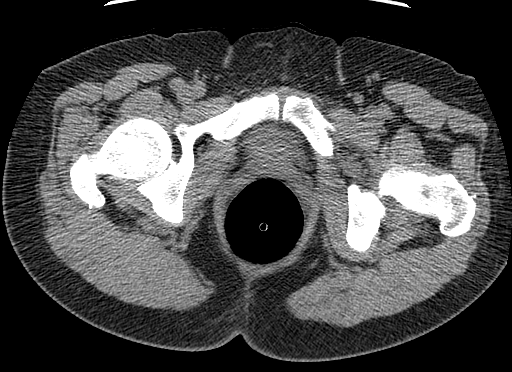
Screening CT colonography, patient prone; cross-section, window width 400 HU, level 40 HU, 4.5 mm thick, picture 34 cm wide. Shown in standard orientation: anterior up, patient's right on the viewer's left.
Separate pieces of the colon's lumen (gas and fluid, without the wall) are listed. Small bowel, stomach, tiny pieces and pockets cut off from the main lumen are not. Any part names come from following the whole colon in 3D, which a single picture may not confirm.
Positions are pixels; a box gives two corners and an outline is an SVG path.
Level: about 15 cm below the iliac crests. The open lumen of the colon shows in one place.
1. Rectum: x1=227 y1=181 x2=302 y2=260; 4.7 cm wide; gas-filled, no fluid.
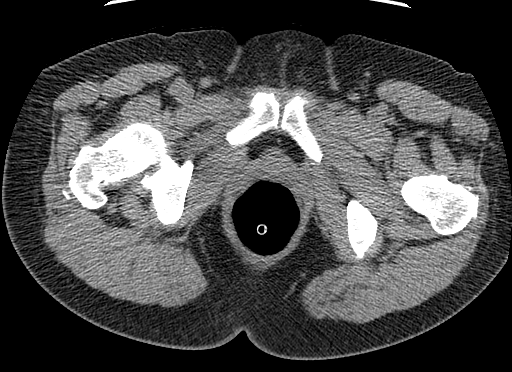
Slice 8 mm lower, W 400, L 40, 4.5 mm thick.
One piece of colon lumen.
1. Rectum: x1=234 y1=183 x2=298 y2=252; 4.0 cm wide; gas-filled, no fluid.
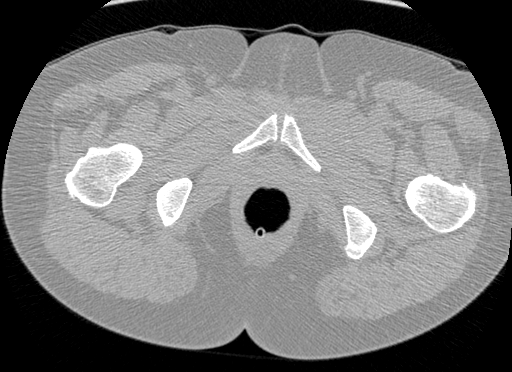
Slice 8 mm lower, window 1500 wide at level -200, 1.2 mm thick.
The open lumen of the colon shows in one place.
1. Rectum: x1=245 y1=189 x2=289 y2=231; 2.5 cm wide; gas-filled, no fluid.